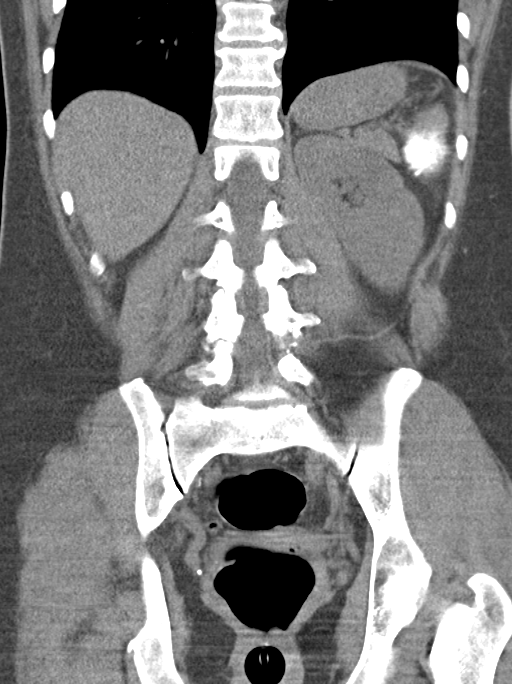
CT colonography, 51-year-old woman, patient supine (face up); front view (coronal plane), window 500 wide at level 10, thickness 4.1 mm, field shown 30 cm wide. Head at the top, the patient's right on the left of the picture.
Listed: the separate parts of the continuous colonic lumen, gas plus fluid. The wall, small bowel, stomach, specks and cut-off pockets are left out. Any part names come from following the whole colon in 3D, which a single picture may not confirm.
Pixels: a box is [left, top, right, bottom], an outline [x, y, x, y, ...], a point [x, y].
The open lumen of the colon shows in 4 places.
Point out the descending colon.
On the patient's left, [406, 137, 435, 167], 1.6 cm wide, fluid-filled, almost no gas, contrast-tagged, about 540 HU.
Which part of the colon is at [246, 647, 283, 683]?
Rectum, 0.9 cm wide, no fluid.
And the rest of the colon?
Rectum, near the midline, [215, 552, 312, 626], 4.1 cm wide, gas-filled, no fluid.
Sigmoid colon near the rectum, near the midline, [220, 471, 303, 527], 3.2 cm wide, gas only.